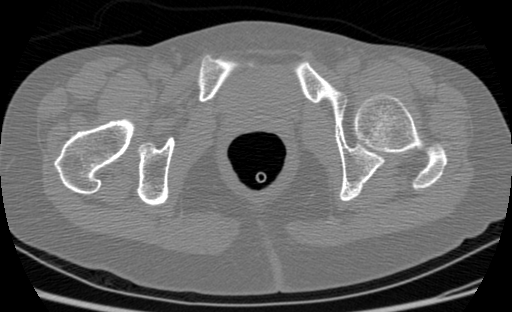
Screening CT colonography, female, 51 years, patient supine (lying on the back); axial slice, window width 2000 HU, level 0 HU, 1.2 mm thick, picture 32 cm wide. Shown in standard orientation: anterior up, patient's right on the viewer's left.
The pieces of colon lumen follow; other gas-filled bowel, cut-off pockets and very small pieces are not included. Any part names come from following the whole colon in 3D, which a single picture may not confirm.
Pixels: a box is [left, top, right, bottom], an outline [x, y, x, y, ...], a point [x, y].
The slice lies about 14 cm below the iliac crests. The open lumen of the colon shows in one place.
1. Rectum, near the midline: [228, 132, 285, 189]; 3.2 cm wide; no fluid.
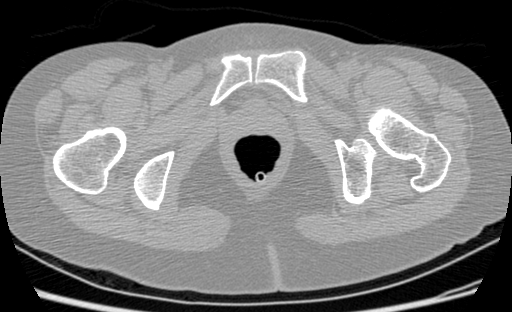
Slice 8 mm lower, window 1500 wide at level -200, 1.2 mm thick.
One piece of colon lumen.
1. Rectum, near the midline: [235, 136, 279, 179]; 2.2 cm wide; filled with gas.
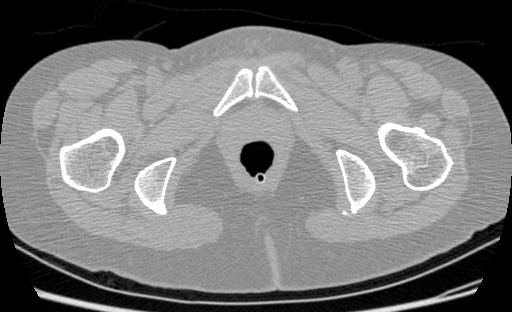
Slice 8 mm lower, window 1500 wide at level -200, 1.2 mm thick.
Colon lumen: one piece.
1. Rectum, near the midline: [241, 142, 273, 175]; 1.8 cm wide; gas only.